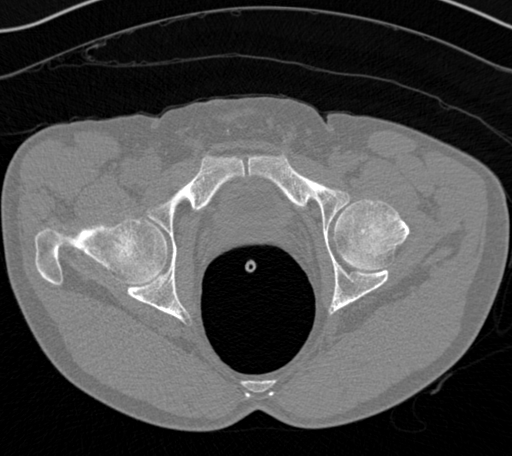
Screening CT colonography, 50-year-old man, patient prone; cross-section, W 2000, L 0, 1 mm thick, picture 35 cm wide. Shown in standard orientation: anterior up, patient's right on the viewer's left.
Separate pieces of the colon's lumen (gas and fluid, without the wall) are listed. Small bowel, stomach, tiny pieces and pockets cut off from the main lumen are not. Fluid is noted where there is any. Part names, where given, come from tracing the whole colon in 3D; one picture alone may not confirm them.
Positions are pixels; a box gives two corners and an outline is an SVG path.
The slice lies about 16 cm below the iliac crests. The open lumen of the colon shows in one place.
1. Rectum, across the midline: x1=201 y1=245 x2=314 y2=373; 7.7 cm wide.